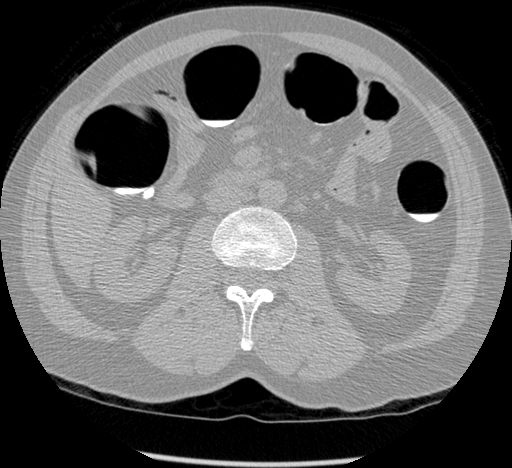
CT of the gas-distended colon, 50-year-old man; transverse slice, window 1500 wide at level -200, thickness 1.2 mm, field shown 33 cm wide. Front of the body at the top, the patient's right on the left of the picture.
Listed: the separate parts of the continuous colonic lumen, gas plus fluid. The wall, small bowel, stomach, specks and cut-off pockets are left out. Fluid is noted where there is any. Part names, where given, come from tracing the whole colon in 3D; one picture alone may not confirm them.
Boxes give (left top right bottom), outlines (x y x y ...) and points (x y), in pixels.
Position: supine, as the fluid layers on the posterior side.
The slice lies about 7 cm above the iliac crests. 4 separate pieces of colon lumen.
1. Ascending colon, on the patient's right: (75 106 168 195); 4.4 cm wide; fluid fills about 5%, tagged bright, near 980 HU, up to 6 mm deep, fluid at (110 186 151 195).
2. Transverse colon, near the midline: (184 46 259 126); 4.4 cm wide; fluid fills about 5%, tagged bright, near 1880 HU, up to 5 mm deep, fluid at (203 119 231 126).
3. Transverse colon, on the patient's left: (285 53 357 122); 3.7 cm wide.
4. Descending colon, on the patient's left: (398 161 446 219); 3.0 cm wide; fluid fills about 5%, tagged bright, near 1390 HU, up to 5 mm deep, fluid at (411 212 436 219).
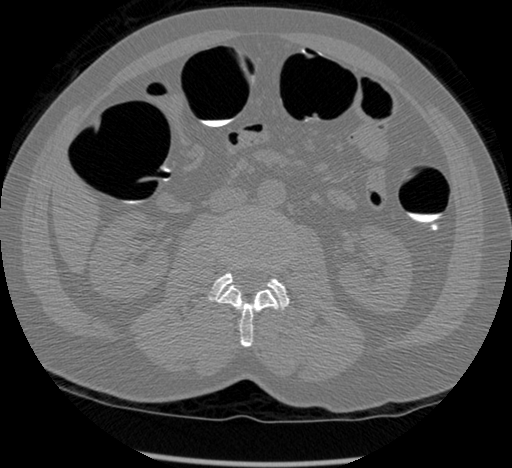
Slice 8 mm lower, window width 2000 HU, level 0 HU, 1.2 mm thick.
Colon lumen: 4 pieces.
1. Ascending colon, on the patient's right: (69 101 169 203); 4.6 cm wide; a little fluid, tagged bright, near 490 HU, up to 3 mm deep, fluid at (125 199 138 203).
2. Transverse colon, near the midline: (182 47 248 126); 3.8 cm wide; 5% of it is fluid, tagged (1820 HU), up to 6 mm deep, fluid at (202 118 230 126).
3. Transverse colon, on the patient's left: (280 49 356 119); 3.5 cm wide.
4. Descending colon, on the patient's left: (399 168 448 230); 2.8 cm wide; 20% of it is fluid, contrast-tagged, about 960 HU, up to 12 mm deep, fluid at (408 212 442 230).
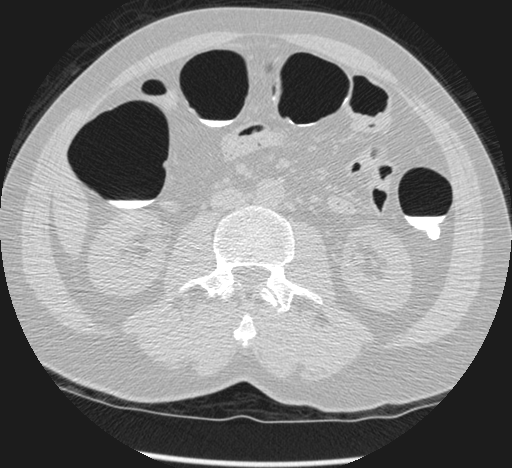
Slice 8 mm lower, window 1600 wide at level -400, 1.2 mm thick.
The open lumen of the colon shows in 4 places.
1. Ascending colon, on the patient's right: (68 101 168 207); 5.5 cm wide; fluid fills about 5%, contrast-tagged, about 1730 HU, up to 6 mm deep, fluid at (111 198 151 207).
2. Transverse colon, near the midline: (180 50 247 125); 4.1 cm wide; fluid fills about 5%, tagged (1960 HU), up to 5 mm deep, fluid at (202 118 228 125).
3. Transverse colon, on the patient's left: (279 53 348 123); 3.8 cm wide; gas, with bright residue at its wall.
4. Descending colon, on the patient's left: (399 168 451 237); 3.3 cm wide; about 20% fluid, tagged bright, near 1280 HU, up to 15 mm deep, fluid at (408 215 443 237).